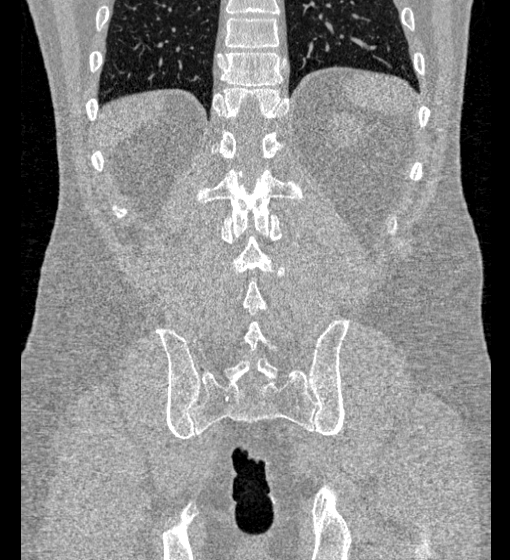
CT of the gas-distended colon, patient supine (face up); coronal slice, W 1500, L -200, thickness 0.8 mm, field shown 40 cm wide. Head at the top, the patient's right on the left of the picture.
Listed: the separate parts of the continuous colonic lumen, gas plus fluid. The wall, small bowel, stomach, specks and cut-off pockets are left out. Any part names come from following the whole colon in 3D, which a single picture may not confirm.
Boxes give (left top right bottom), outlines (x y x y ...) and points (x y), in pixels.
The open lumen of the colon shows in one place.
1. Rectum, near the midline: outline (237 448 247 460 252 460 257 465 259 462 263 463 264 480 268 492 265 488 262 490 273 500 270 504 271 522 263 531 246 531 238 525 236 519 238 501 233 497 233 485 238 473 232 456); 2.8 cm wide; a trace of fluid.